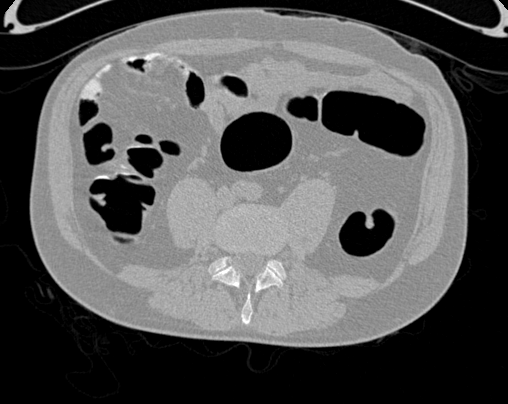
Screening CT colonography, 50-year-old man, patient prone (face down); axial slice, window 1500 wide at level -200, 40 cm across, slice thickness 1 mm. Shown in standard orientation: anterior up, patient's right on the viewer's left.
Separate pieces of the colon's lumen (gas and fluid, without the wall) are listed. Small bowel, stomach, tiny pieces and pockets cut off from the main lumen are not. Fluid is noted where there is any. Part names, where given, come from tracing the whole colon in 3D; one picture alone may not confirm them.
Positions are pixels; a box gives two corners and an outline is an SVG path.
The slice lies about 2 cm above the top of the iliac crests. The open lumen of the colon shows in 7 places.
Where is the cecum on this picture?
Cecum near the ascending colon, on the patient's right, outline M118 172L128 173L122 176L128 183L149 186L154 191L151 204L140 202L144 208L140 211V228L135 233L110 229L91 204V199L102 207L107 203L104 199L105 192L90 191L97 177L105 175L111 181L118 177Z, 2.8 cm wide, about 5% fluid, tagged bright, near 500 HU, up to 4 mm deep, fluid at x1=118 y1=172 x2=128 y2=177 and x1=97 y1=175 x2=108 y2=179; on the patient's right, x1=128 y1=148 x2=161 y2=177, 1.8 cm wide; on the patient's right, x1=136 y1=135 x2=150 y2=142, 0.6 cm wide.
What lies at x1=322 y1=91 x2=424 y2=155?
Sigmoid colon, 3.7 cm wide.
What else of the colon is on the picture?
Sigmoid colon, near the midline, x1=221 y1=112 x2=291 y2=170, 4.4 cm wide.
Sigmoid colon, on the patient's left, x1=288 y1=97 x2=316 y2=120, 1.5 cm wide.
Descending colon, on the patient's left, x1=339 y1=210 x2=393 y2=255, 2.4 cm wide.